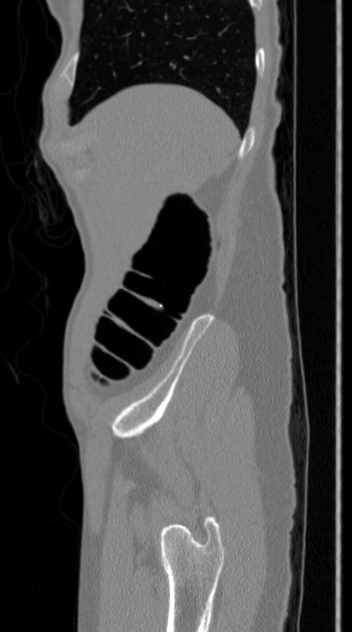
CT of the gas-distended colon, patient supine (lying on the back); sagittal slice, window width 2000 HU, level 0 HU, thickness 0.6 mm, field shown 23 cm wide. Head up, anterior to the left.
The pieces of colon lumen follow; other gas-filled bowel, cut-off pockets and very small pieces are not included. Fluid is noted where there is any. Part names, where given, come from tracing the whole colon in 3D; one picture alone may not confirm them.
Pixels: a box is [left, top, right, bottom], an outline [x, y, x, y, ...], a point [x, y].
The plane lies 10 cm right of the midline. The open lumen of the colon shows in 3 places.
1. Cecum near the ascending colon: outline [95, 347, 125, 365, 128, 372, 124, 377, 111, 378, 100, 371, 93, 361, 92, 357, 93, 349]; 1.2 cm wide.
2. Ascending colon near the cecum: outline [101, 317, 108, 318, 115, 325, 147, 344, 151, 352, 148, 361, 143, 367, 136, 368, 97, 340, 95, 337, 97, 325]; 1.7 cm wide.
3. Ascending colon near the right colic (hepatic) flexure: outline [177, 194, 186, 195, 206, 216, 210, 250, 206, 271, 189, 295, 185, 310, 178, 314, 179, 319, 169, 316, 175, 325, 155, 345, 108, 305, 123, 290, 154, 310, 164, 310, 160, 301, 127, 288, 124, 280, 129, 272, 153, 278, 133, 268, 133, 258, 149, 240, 169, 196]; 4.1 cm wide.